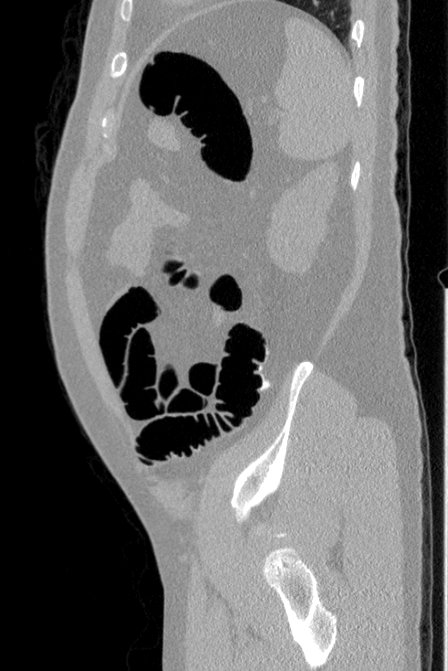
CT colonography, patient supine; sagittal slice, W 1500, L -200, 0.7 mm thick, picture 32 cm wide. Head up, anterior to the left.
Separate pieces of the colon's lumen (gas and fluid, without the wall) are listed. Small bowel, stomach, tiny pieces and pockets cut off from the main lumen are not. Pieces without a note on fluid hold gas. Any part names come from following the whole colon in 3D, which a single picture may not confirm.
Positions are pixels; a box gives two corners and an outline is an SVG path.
The plane lies 10 cm left of the midline. 4 separate pieces of colon lumen.
| Part | Place | Width | Content |
| --- | --- | --- | --- |
| sigmoid colon near the descending colon | outline M200 414L208 427L210 426L208 414L211 416L218 434H212L209 439L204 437L203 444L198 443L196 447L190 444L188 447L191 451L188 456L183 450L180 451V455L170 450L164 455L165 459H156L149 458L137 450L140 446L137 438L149 424L165 417L180 416H191L198 423Z | 2.4 cm | gas |
| descending colon running into the left colic (splenic) flexure | outline M162 52L186 54L210 66L237 99L251 142L243 179L224 177L208 165L202 156L206 143L201 141L207 135H194V128L182 122L187 109L175 112L179 94L174 96L170 113L165 115L155 113L154 106L142 101L140 85L145 68L152 66L155 56Z | 3.6 cm | gas |
| descending colon | x1=170 y1=270 x2=185 y2=283 | 0.6 cm | gas |
| descending colon near the sigmoid colon | outline M239 323L260 334L263 340L262 347L267 353L262 360L253 357L250 361L256 365L252 373L263 376L268 384L263 389L259 386L255 388L258 399L250 406V413L241 416L239 423L234 425L227 417L233 418L235 415L216 407L226 403L216 393L221 384L219 377L222 361L231 353L225 349L227 340L232 337L229 332Z | 2.6 cm | a little fluid, tagged bright, near 480 HU, up to 7 mm deep, fluid at x1=260 y1=376 x2=268 y2=389 |